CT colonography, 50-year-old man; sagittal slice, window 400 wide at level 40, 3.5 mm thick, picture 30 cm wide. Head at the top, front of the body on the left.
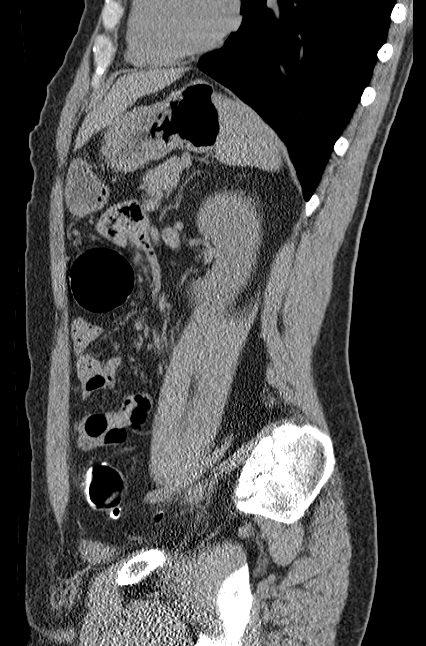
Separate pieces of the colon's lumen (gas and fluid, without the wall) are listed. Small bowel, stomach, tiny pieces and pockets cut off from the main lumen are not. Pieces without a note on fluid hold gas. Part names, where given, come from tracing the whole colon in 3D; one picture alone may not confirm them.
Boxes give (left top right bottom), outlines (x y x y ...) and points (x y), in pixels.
Patient prone (lying on the front): fluid settles along the anterior wall.
The plane lies 5 cm left of the midline. The open lumen of the colon shows in 2 places.
Colonic loop at (72 250 132 310): 3.0 cm wide. Colonic loop at outline (89 468 92 468 94 480 108 471 114 472 120 480 118 485 112 488 100 502 94 502 94 505 92 505 87 500 85 490 86 474): 1.5 cm wide, about 25% fluid, near 130 HU, up to 8 mm deep, fluid at (85 468 95 496).